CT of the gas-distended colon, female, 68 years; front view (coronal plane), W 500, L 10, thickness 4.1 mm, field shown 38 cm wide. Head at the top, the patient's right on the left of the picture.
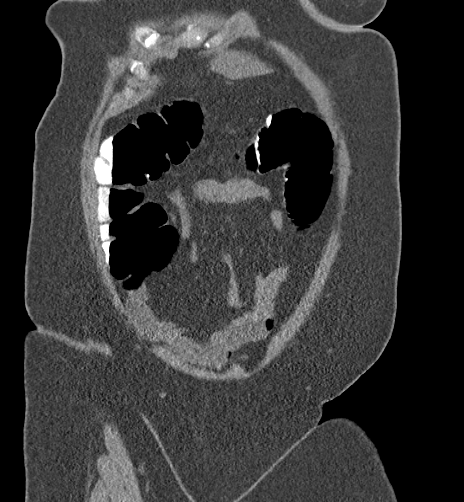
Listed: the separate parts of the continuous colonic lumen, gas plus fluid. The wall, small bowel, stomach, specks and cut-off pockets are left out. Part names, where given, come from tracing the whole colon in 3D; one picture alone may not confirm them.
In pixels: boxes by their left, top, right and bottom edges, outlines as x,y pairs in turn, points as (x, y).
The fluid lies against the right wall of the bowel, so the patient is in right lateral decubitus (on the right side).
5 separate pieces of colon lumen.
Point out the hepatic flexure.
On the patient's right, outline (181,102,199,108,201,132,192,145,184,139,188,150,181,160,172,161,166,150,163,158,167,169,162,169,153,179,148,171,143,171,142,184,130,180,109,184,98,181,95,159,100,157,104,165,110,164,100,154,105,140,116,138,129,126,140,132,139,118,143,116,154,114,169,127,164,116,166,107,173,108), 3.6 cm wide, fluid fills about 15%, tagged (490 HU), up to 18 mm deep, fluid at (l=94, t=138, r=115, b=184).
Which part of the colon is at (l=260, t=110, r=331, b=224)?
Transverse colon, 3.5 cm wide, gas-filled; some tagged residue lies along the wall.
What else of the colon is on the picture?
Cecum, on the patient's right, outline (99,187,141,194,125,216,131,217,146,204,156,204,163,210,165,220,154,229,168,226,175,233,175,245,164,264,144,273,134,286,128,284,136,276,134,272,127,272,120,278,112,272,110,249,118,236,111,233,101,239,100,225,108,228,115,219,110,214,104,220,98,218), 3.9 cm wide, fluid fills about 10%, contrast-tagged, about 270 HU, up to 11 mm deep, fluid at (l=98, t=187, r=110, b=220) and (l=100, t=225, r=110, b=239).
Cecum, on the patient's right, (l=102, t=241, r=109, b=262), 0.5 cm wide, fluid-filled, almost no gas, tagged (690 HU).
Transverse colon, near the midline, (l=248, t=150, r=255, b=166), 0.6 cm wide, gas-filled; some tagged residue lies along the wall.